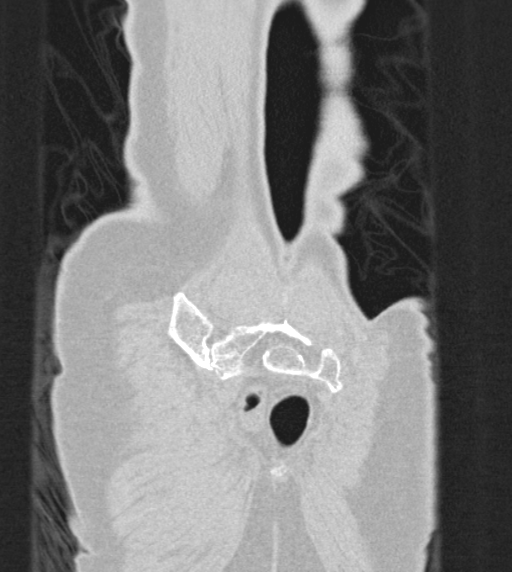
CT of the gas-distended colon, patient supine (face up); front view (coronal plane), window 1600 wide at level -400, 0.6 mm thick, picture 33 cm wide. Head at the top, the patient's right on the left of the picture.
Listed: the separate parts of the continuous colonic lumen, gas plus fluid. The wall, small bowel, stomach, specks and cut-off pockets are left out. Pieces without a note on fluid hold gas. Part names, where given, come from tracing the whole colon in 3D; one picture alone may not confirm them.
Pixels: a box is [left, top, right, bottom], an outline [x, y, x, y, ...], a point [x, y].
One piece of colon lumen.
Colon, near the midline, at [270, 397, 308, 444]: 2.3 cm wide.